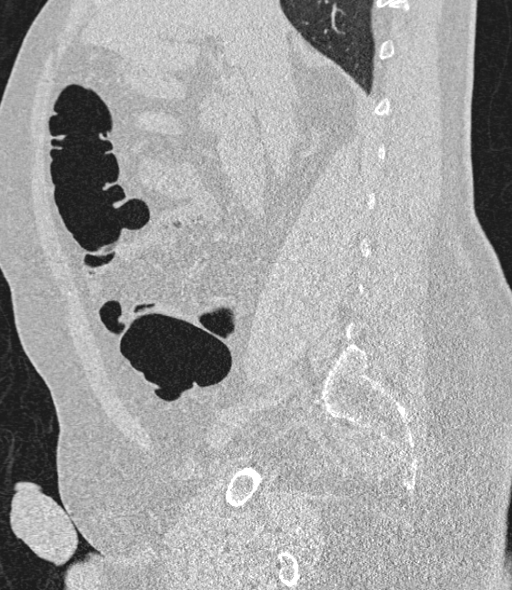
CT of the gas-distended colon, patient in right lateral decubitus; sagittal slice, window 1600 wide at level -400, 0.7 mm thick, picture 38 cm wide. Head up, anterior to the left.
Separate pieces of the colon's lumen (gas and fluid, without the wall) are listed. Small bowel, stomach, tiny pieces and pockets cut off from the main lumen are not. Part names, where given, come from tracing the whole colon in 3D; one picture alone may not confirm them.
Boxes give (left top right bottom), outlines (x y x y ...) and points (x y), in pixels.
The plane lies 4 cm right of the midline. The open lumen of the colon shows in 3 places.
1. Transverse colon running into the hepatic flexure: outline (72 84 94 92 110 115 110 131 106 136 100 132 98 137 111 143 112 148 104 153 114 155 118 174 116 180 106 181 101 189 105 191 115 184 122 189 124 197 112 203 114 208 135 198 149 212 143 226 123 227 115 241 96 250 79 244 66 227 54 197 50 152 62 147 52 145 51 140 62 140 66 135 52 135 49 121 58 113 54 110 56 100); 4.2 cm wide; gas-filled, no fluid.
2. Cecum: (120 314 231 400); 5.1 cm wide; gas-filled, no fluid.
3. Cecum near the ascending colon: outline (221 308 226 308 232 314 230 315 233 330 229 332 224 338 219 334 206 328 199 320 202 315 212 313 220 310); 1.8 cm wide; filled with gas.